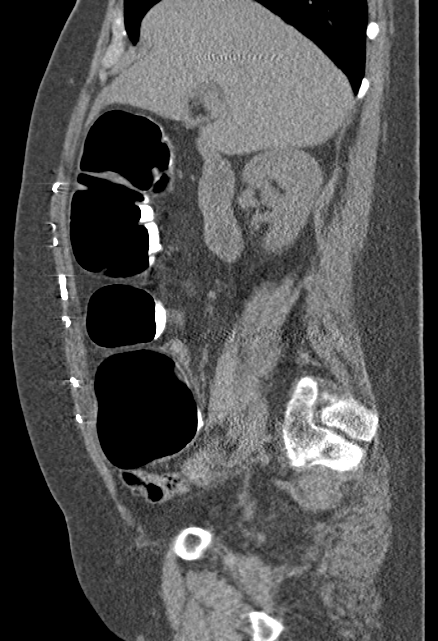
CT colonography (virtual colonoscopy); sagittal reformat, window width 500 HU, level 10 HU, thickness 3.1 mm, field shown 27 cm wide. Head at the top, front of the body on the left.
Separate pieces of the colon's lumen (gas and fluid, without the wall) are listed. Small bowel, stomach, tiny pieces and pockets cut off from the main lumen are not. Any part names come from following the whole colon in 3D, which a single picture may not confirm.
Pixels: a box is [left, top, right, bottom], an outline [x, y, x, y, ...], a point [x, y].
The fluid lies against the back wall of the bowel, so the patient is supine.
The plane lies 5 cm right of the midline. The open lumen of the colon shows in 4 places.
1. Colonic loop: [71, 175, 160, 274]; 4.5 cm wide; 10% of it is fluid, contrast-tagged, about 1070 HU, fluid at [137, 205, 160, 264].
2. Colonic loop: outline [111, 111, 146, 119, 158, 128, 157, 140, 167, 151, 166, 167, 151, 166, 146, 188, 135, 185, 119, 170, 81, 167, 91, 129, 101, 116]; 3.5 cm wide; no fluid.
3. Colonic loop: [88, 285, 164, 346]; 3.6 cm wide; 10% of it is fluid, tagged bright, near 1410 HU, up to 8 mm deep, fluid at [152, 301, 164, 338].
4. Colonic loop: [96, 351, 201, 467]; 5.6 cm wide; under 5% fluid, contrast-tagged, about 530 HU, up to 4 mm deep, fluid at [195, 408, 201, 428].